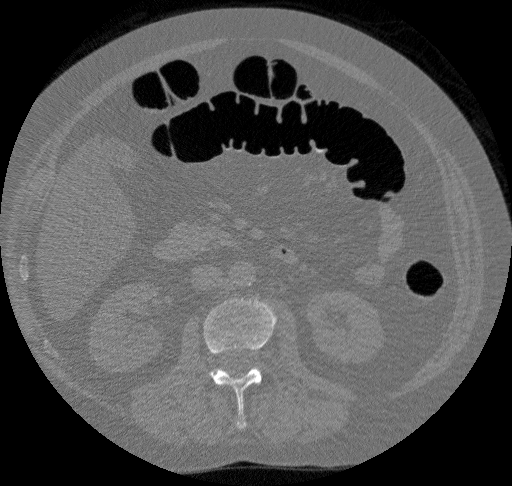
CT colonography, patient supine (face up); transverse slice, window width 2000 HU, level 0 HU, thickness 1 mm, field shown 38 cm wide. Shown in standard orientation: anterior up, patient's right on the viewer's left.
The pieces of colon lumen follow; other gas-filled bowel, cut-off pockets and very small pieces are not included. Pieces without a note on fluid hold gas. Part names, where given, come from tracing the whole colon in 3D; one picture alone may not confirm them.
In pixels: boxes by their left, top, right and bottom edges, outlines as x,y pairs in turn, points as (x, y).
Level: about 7 cm above the top of the iliac crests. The open lumen of the colon shows in 2 places.
1. Loop of colon, across the midline: outline (226,92,235,94,236,104,240,96,251,99,256,116,260,105,275,107,278,124,292,101,300,107,301,124,308,120,306,105,314,101,357,111,397,147,402,186,379,199,356,195,354,189,363,190,366,181,347,175,359,159,332,162,328,148,313,138,305,153,296,145,286,153,281,145,278,154,269,155,264,147,248,151,246,140,234,147,230,137,227,146,220,144,221,152,201,161,180,159,170,138,169,155,155,147,156,129,164,125,169,139,172,118,202,103,214,111,211,99); 3.8 cm wide; gas-filled; some tagged residue lies along the wall.
2. Loop of colon, on the patient's left: (l=407, t=262, r=442, b=294); 2.2 cm wide.